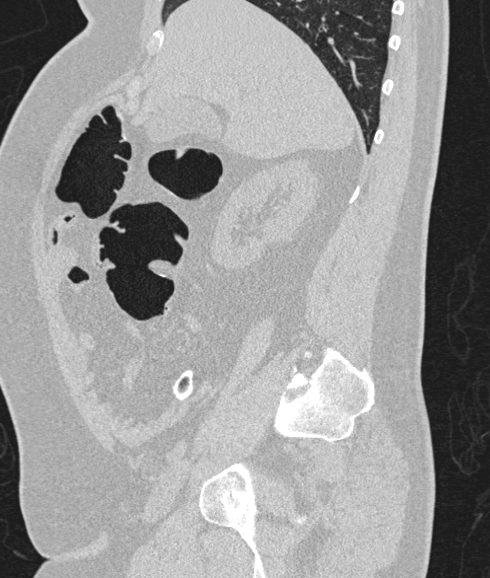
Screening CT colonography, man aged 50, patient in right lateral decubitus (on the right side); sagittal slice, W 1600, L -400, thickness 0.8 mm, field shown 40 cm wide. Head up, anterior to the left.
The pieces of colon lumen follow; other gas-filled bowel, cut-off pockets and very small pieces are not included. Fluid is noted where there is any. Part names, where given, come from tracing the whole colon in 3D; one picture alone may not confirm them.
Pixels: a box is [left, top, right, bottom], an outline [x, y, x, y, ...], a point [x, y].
The plane lies 7 cm right of the midline. The open lumen of the colon shows in 3 places.
1. Transverse colon: outline [109, 106, 120, 122, 118, 142, 129, 144, 130, 157, 113, 154, 115, 159, 126, 163, 126, 170, 121, 172, 122, 184, 112, 189, 115, 198, 108, 209, 89, 217, 77, 201, 64, 201, 55, 190, 74, 144, 89, 127, 93, 116, 98, 115, 107, 123, 102, 110]; 4.4 cm wide.
2. Cecum: [99, 202, 187, 320]; 4.0 cm wide.
3. Hepatic flexure: [148, 149, 222, 198]; 3.5 cm wide.